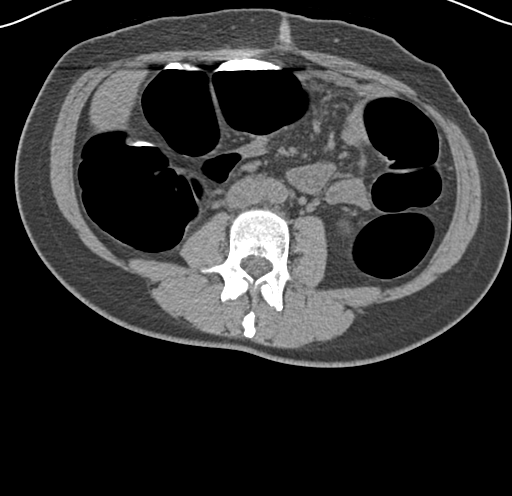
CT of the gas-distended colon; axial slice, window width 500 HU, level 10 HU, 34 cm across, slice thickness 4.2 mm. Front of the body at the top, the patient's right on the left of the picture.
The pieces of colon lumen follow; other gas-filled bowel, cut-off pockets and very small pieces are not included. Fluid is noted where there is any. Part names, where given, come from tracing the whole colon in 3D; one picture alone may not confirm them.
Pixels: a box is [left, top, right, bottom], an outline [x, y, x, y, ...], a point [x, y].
Position: prone (lying on the front), as the fluid layers on the front side.
The slice lies about 4 cm above the top of the iliac crests. Colon lumen: 6 pieces.
Ascending colon near the hepatic flexure, on the patient's right, at [79, 134, 195, 250]: 4.8 cm wide, gas, with bright residue at its wall. Transverse colon, on the patient's right, at [143, 64, 217, 154]: 4.2 cm wide, under 5% fluid, tagged (690 HU), fluid at [166, 64, 196, 72]. Transverse colon, near the midline, at [214, 60, 303, 133]: 4.7 cm wide, fluid fills about 10%, contrast-tagged, about 1290 HU, up to 8 mm deep, fluid at [218, 60, 278, 71]. Descending colon, on the patient's left, at [355, 214, 431, 277]: 4.0 cm wide. Transverse colon, on the patient's left, at [366, 100, 436, 166]: 3.7 cm wide. Transverse colon, on the patient's left, at [373, 172, 440, 210]: 2.4 cm wide.
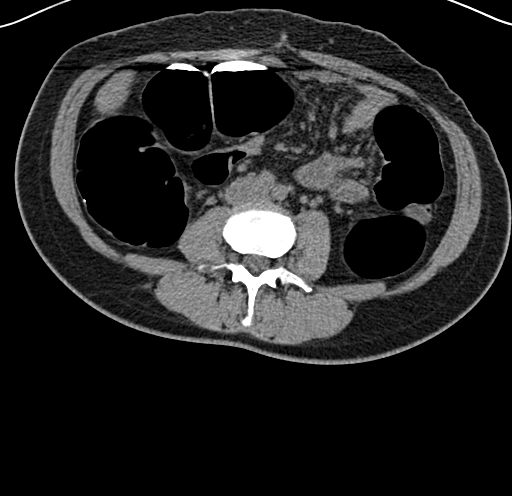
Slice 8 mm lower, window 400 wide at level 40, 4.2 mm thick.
The open lumen of the colon shows in 5 places.
Ascending colon, on the patient's right, at [78, 119, 186, 245]: 5.1 cm wide. Transverse colon, on the patient's right, at [143, 64, 209, 141]: 3.4 cm wide, fluid fills about 5%, tagged (1190 HU), up to 5 mm deep, fluid at [168, 64, 196, 71]. Transverse colon, near the midline, at [213, 61, 289, 134]: 4.4 cm wide, about 10% fluid, tagged (1300 HU), up to 9 mm deep, fluid at [213, 61, 266, 73]. Descending colon, on the patient's left, at [346, 218, 422, 277]: 3.8 cm wide. Transverse colon, on the patient's left, at [375, 108, 442, 207]: 3.5 cm wide.
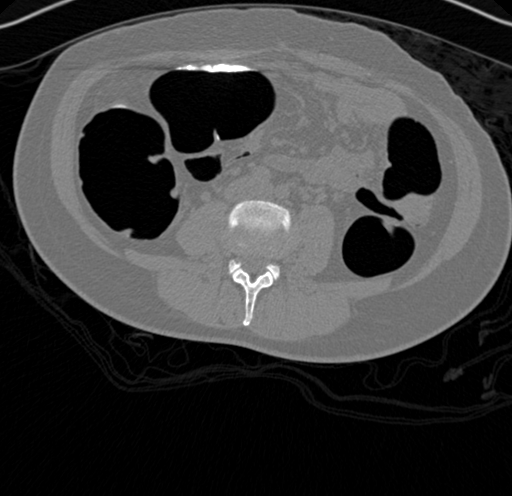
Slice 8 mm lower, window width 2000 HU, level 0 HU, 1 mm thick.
4 separate pieces of colon lumen.
Ascending colon, on the patient's right, at [79, 109, 177, 238]: 4.9 cm wide. Transverse colon, on the patient's right, at [150, 64, 274, 152]: 4.6 cm wide, 5% of it is fluid, tagged (1240 HU), up to 7 mm deep, fluid at [178, 64, 252, 73]. Descending colon, on the patient's left, at [343, 216, 413, 276]: 3.4 cm wide. Transverse colon, on the patient's left, at [383, 118, 440, 199]: 3.2 cm wide.